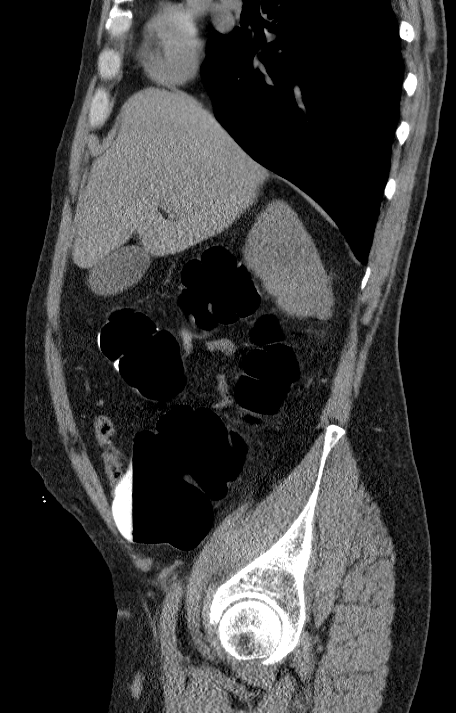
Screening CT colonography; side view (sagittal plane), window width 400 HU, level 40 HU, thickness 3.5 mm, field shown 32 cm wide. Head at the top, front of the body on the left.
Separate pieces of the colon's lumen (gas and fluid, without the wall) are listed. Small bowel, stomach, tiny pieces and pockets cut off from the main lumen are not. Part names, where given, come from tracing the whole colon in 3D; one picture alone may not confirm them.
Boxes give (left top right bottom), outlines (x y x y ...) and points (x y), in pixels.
Position: prone, as the fluid layers on the front side.
The plane lies 7 cm right of the midline. Colon lumen: 5 pieces.
Transverse colon at outline (126 310 134 317 142 314 152 323 154 328 147 333 150 337 165 333 173 338 181 364 180 377 184 380 177 392 149 397 124 377 120 361 126 353 122 351 111 358 104 352 102 330 113 321 115 314): 3.8 cm wide, gas-filled; some tagged residue lies along the wall. Cecum near the ascending colon at outline (183 405 192 413 206 409 217 417 224 441 238 460 238 468 224 482 224 492 219 497 208 493 189 469 181 470 181 480 202 495 211 514 208 529 194 546 180 548 166 540 126 538 113 520 114 486 135 455 137 436 147 433 158 441 160 419): 5.3 cm wide, about 10% fluid, tagged bright, near 360 HU, up to 18 mm deep, fluid at (111 460 135 538). Transverse colon running into the right colic (hepatic) flexure at outline (212 248 220 248 232 257 235 268 242 271 259 300 255 309 243 316 234 309 236 319 227 322 218 319 214 303 207 300 204 308 213 322 204 326 183 303 189 288 183 281 188 264 195 261 203 267 202 256): 3.0 cm wide, gas only. Ascending colon at (237 344 293 411): 2.2 cm wide, gas-filled, no fluid. Ascending colon near the right colic (hepatic) flexure at outline (266 320 267 321 267 324 269 325 274 331 276 338 271 341 260 342 257 340 255 336 255 331 257 328 261 326 264 326 267 321): 1.2 cm wide, filled with gas.